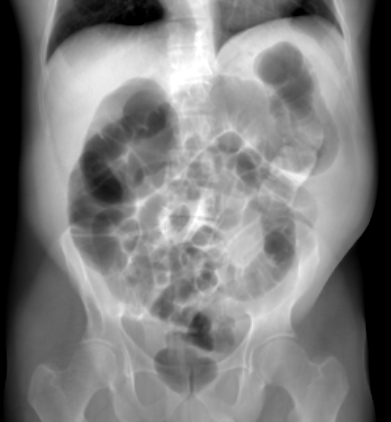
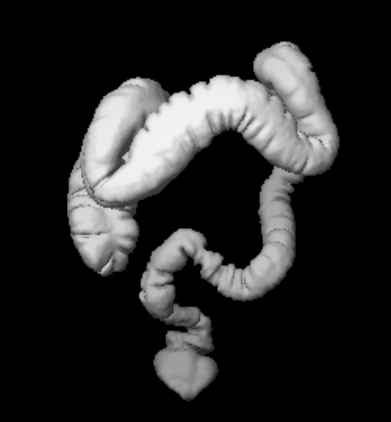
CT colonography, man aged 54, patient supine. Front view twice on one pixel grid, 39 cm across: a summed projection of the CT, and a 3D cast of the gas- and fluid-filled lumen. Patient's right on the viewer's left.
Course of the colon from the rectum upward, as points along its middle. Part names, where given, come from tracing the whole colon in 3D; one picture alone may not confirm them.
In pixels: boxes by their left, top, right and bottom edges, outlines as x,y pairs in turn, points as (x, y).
Rectum: (183, 391) -> (173, 367) -> (196, 341) -> (198, 324).
Upper rectum or lowest sigmoid colon: (198, 324) -> (177, 314) -> (159, 302).
Sigmoid colon: (159, 302) -> (158, 274) -> (181, 244) -> (208, 263) -> (235, 286) -> (264, 273).
Junction of the sigmoid and descending colon: (264, 273) -> (281, 249) -> (281, 226) -> (280, 216).
Descending colon: (280, 216) -> (282, 178) -> (302, 146) -> (304, 118) -> (292, 89) -> (288, 81).
Left colic (splenic) flexure: (288, 81) -> (275, 63) -> (287, 72).
Transverse colon: (287, 72) -> (305, 105) -> (322, 140) -> (302, 158) -> (275, 138) -> (251, 108) -> (215, 105) -> (181, 127) -> (157, 159) -> (134, 188) -> (104, 183) -> (103, 146) -> (111, 130).
Right colic (hepatic) flexure: (111, 130) -> (136, 106) -> (152, 116) -> (152, 120).
Ascending colon: (152, 120) -> (143, 146) -> (109, 162) -> (106, 170).
Upper cecum or lowest ascending colon: (106, 170) -> (99, 200).
Cecum: (99, 200) -> (102, 226).
Length along the centre, lowest rectum to cecum: 146 cm. It holds 2,040 mL of gas and 100 mL of fluid. Most fluid lies in the descending colon (80 mL). Widest in the transverse colon, 4.9 cm. Above the top of the iliac crests, the splenic flexure rises 15 cm and the hepatic flexure 11 cm.